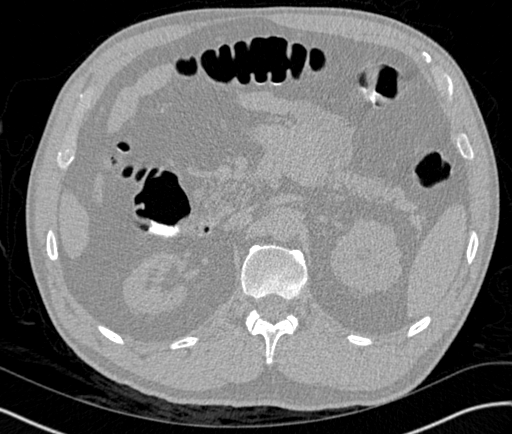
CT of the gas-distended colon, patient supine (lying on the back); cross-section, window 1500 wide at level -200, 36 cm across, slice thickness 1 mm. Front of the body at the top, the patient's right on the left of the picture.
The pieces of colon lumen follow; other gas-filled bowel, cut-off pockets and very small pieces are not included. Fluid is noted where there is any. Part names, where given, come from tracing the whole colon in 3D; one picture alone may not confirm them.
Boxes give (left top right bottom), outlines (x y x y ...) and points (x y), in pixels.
Level: about 11 cm above the top of the iliac crests. 6 separate pieces of colon lumen.
Colonic loop, on the patient's right, at (135 169 189 224): 2.9 cm wide, gas-filled; some tagged residue lies along the wall. Colonic loop, on the patient's right, at (177 58 196 74): 0.9 cm wide. Colonic loop, near the midline, at (201 37 305 83): 2.3 cm wide. Colonic loop, on the patient's left, at (310 49 324 69): 1.0 cm wide. Colonic loop, on the patient's left, at (376 66 396 97): 1.3 cm wide. Colonic loop, on the patient's left, at outline (434 153 437 153 439 155 440 166 443 168 446 163 449 166 449 170 446 177 432 182 426 186 423 184 416 172 416 168 425 157): 1.7 cm wide.
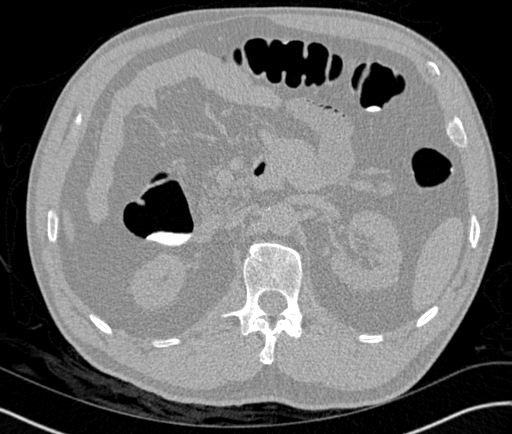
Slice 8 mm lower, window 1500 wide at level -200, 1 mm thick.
The open lumen of the colon shows in 6 places.
Colonic loop, on the patient's right, at (124 181 192 237): 3.0 cm wide, gas, with bright residue at its wall. Colonic loop, near the midline, at (245 39 327 87): 1.9 cm wide. Colonic loop, on the patient's left, at (330 55 341 79): 0.7 cm wide. Colonic loop, on the patient's left, at (352 64 364 87): 0.4 cm wide. Colonic loop, on the patient's left, at outline (374 63 388 68 396 79 400 76 404 85 400 92 392 95 381 106 371 104 365 107 361 104 362 88 365 80 370 75 371 66): 2.1 cm wide, gas-filled; some tagged residue lies along the wall. Colonic loop, on the patient's left, at (412 148 450 186): 2.4 cm wide.
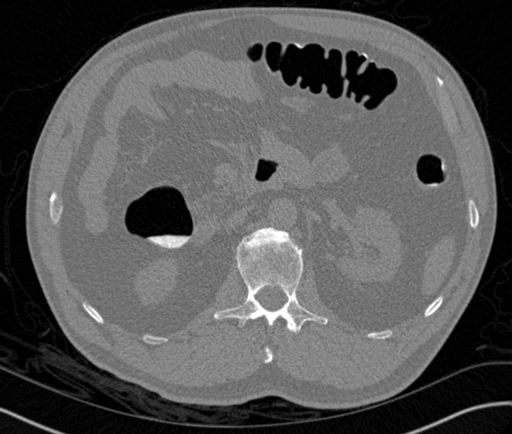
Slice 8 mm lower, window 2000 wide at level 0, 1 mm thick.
Colon lumen: 5 pieces.
Colonic loop, on the patient's right, at (126 187 192 237): 3.2 cm wide, gas-filled; some tagged residue lies along the wall. Colonic loop, near the midline, at (249 44 261 60): 0.8 cm wide. Colonic loop, on the patient's left, at outline (272 42 280 45 281 57 289 45 298 49 310 44 318 45 323 49 325 59 329 57 332 49 337 50 341 57 340 95 331 96 324 82 320 85 319 92 313 92 309 85 301 87 301 75 295 78 294 83 288 84 282 71 279 68 273 70 267 61 266 49): 2.2 cm wide. Colonic loop, on the patient's left, at outline (350 51 355 52 358 57 364 57 364 60 356 69 357 75 362 74 369 64 373 63 379 70 388 69 395 77 396 83 393 90 372 108 365 106 365 103 371 97 369 94 363 94 359 101 356 101 356 94 352 90 349 92 349 96 347 95 350 81 346 77 346 56): 1.9 cm wide. Colonic loop, on the patient's left, at (417 155 442 186): 1.7 cm wide, fluid fills about 10%, contrast-tagged, about 290 HU, up to 4 mm deep, fluid at (426 182 439 186).